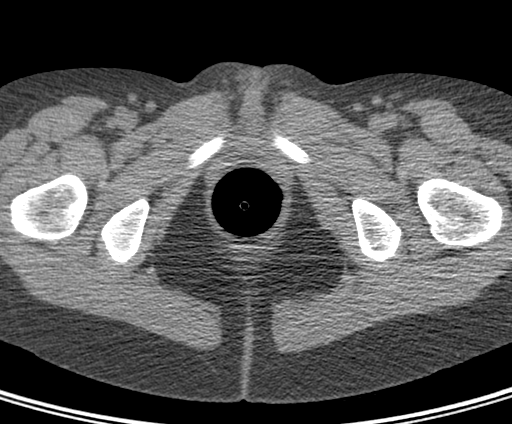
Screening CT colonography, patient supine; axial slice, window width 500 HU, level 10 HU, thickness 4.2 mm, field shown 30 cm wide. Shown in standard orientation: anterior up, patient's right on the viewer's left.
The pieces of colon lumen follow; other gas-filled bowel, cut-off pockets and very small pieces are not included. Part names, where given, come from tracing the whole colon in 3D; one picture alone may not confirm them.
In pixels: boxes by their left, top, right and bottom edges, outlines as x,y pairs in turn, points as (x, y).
The slice lies about 17 cm below the top of the iliac crests. The open lumen of the colon shows in one place.
1. Rectum, near the midline: (l=213, t=169, r=280, b=233); 3.4 cm wide; filled with gas.